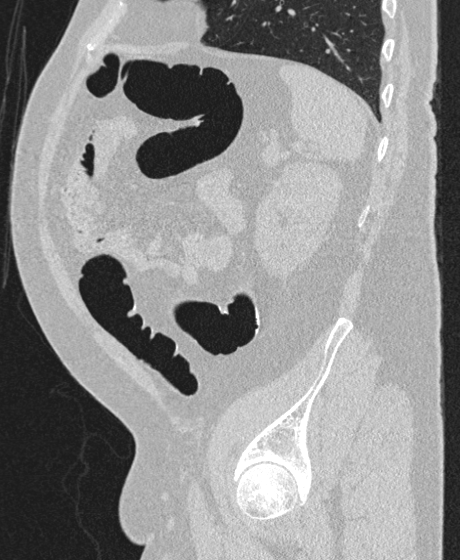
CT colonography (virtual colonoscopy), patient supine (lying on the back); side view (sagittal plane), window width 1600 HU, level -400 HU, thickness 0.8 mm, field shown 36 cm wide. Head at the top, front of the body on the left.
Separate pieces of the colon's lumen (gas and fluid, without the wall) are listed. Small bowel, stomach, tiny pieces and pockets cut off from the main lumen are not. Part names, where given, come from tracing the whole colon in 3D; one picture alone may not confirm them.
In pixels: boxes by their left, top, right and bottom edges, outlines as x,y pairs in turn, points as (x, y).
The plane lies 9 cm left of the midline. Colon lumen: 4 pieces.
1. Sigmoid colon: outline (104,255,115,259,125,273,121,282,128,286,132,298,126,316,139,315,140,329,149,328,150,340,158,333,174,343,172,356,179,355,187,362,188,372,196,381,194,392,182,392,92,315,82,298,79,282,84,275,83,266); 3.3 cm wide; filled with gas.
2. Left colic (splenic) flexure: outline (109,54,117,56,118,59,116,82,111,90,101,96,97,96,89,90,87,86,87,80,101,67,107,67,104,58); 1.8 cm wide; gas-filled, no fluid.
3. Descending colon near the left colic (splenic) flexure: outline (135,60,163,63,168,69,177,64,195,66,200,76,206,68,225,75,225,83,233,85,241,101,242,113,239,127,223,151,175,174,150,177,141,170,136,158,146,140,159,133,170,135,180,129,196,128,205,114,174,119,140,109,124,90,128,71,122,77,121,74,125,64); 4.1 cm wide; no fluid.
4. Junction of the sigmoid and descending colon: (l=175, t=296, r=258, b=354); 3.1 cm wide; under 5% fluid, tagged bright, near 460 HU, up to 4 mm deep, fluid at (l=254, t=309, r=258, b=323).